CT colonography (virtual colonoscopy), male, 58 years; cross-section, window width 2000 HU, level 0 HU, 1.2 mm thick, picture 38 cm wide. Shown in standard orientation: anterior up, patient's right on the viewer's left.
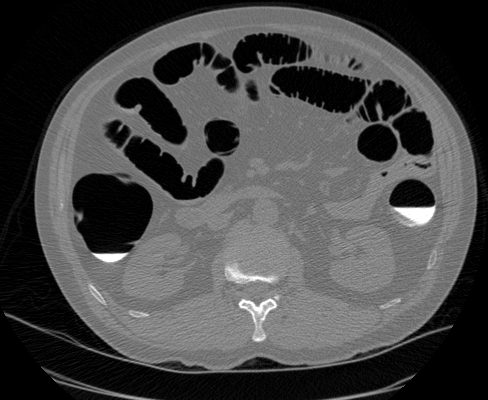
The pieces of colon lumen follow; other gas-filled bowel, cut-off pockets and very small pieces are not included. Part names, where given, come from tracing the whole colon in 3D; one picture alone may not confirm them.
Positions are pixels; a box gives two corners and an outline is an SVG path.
The fluid lies against the back wall of the bowel, so the patient is supine (face up).
Height: about 9 cm above the iliac crests. Colon lumen: 2 pieces.
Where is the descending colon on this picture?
On the patient's left, x1=390 y1=180 x2=434 y2=226, 3.0 cm wide, 40% of it is fluid, tagged bright, near 1100 HU, up to 18 mm deep, fluid at x1=393 y1=204 x2=434 y2=226.
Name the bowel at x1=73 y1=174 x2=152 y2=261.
Ascending colon near the right colic (hepatic) flexure, 4.8 cm wide, about 5% fluid, tagged bright, near 1260 HU, up to 9 mm deep, fluid at x1=93 y1=251 x2=126 y2=261.
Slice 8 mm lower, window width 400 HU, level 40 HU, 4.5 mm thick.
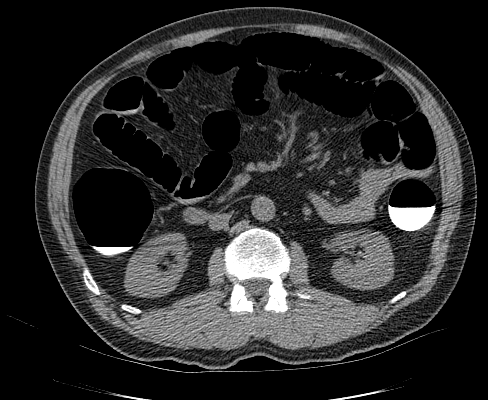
2 separate pieces of colon lumen.
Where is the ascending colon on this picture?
On the patient's right, x1=74 y1=169 x2=152 y2=252, 4.9 cm wide, 5% of it is fluid, tagged (920 HU), up to 6 mm deep, fluid at x1=94 y1=245 x2=131 y2=252.
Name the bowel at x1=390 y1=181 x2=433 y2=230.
Descending colon, 3.4 cm wide, about 50% fluid, contrast-tagged, about 1160 HU, up to 21 mm deep, fluid at x1=390 y1=204 x2=433 y2=230.
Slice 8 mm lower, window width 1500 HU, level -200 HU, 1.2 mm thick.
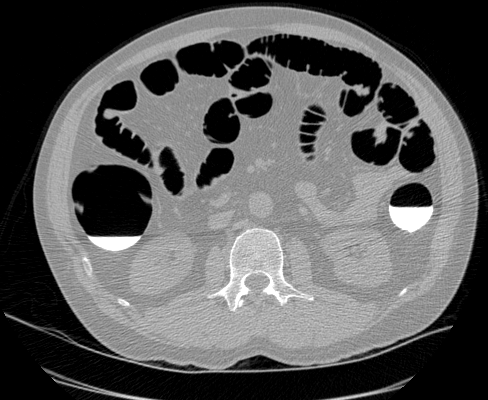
The open lumen of the colon shows in 2 places.
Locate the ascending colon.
On the patient's right, x1=72 y1=165 x2=151 y2=250, 4.9 cm wide, fluid fills about 10%, contrast-tagged, about 1080 HU, up to 13 mm deep, fluid at x1=89 y1=234 x2=139 y2=250.
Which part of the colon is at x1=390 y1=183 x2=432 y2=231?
Descending colon, 3.2 cm wide, fluid fills about 55%, contrast-tagged, about 1130 HU, up to 22 mm deep, fluid at x1=390 y1=204 x2=432 y2=231.